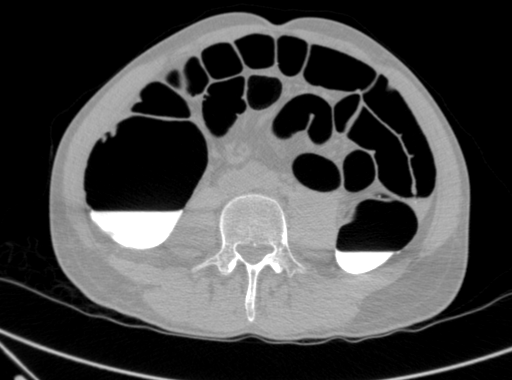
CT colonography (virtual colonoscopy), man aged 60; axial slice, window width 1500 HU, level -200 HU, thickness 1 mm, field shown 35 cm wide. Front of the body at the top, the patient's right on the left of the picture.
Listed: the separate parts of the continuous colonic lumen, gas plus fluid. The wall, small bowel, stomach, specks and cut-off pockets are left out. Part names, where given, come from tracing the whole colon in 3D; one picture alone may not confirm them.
Pixels: a box is [left, top, right, bottom], an outline [x, y, x, y, ...], a point [x, y].
Position: supine (face up), as the fluid layers on the posterior side.
The slice lies at the iliac crests. The open lumen of the colon shows in 3 places.
Cecum near the ascending colon, on the patient's right, at [85, 117, 206, 249]: 7.0 cm wide, 25% of it is fluid, tagged (710 HU), up to 29 mm deep, fluid at [91, 207, 182, 249]. Cecum, on the patient's right, at outline [151, 83, 164, 85, 179, 96, 185, 103, 189, 114, 188, 116, 161, 115, 133, 110, 136, 104, 143, 101, 141, 93]: 2.0 cm wide, no fluid. Descending colon near the sigmoid colon, on the patient's left, at [337, 200, 416, 270]: 3.6 cm wide, fluid fills about 25%, tagged bright, near 840 HU, up to 16 mm deep, fluid at [337, 248, 396, 270].